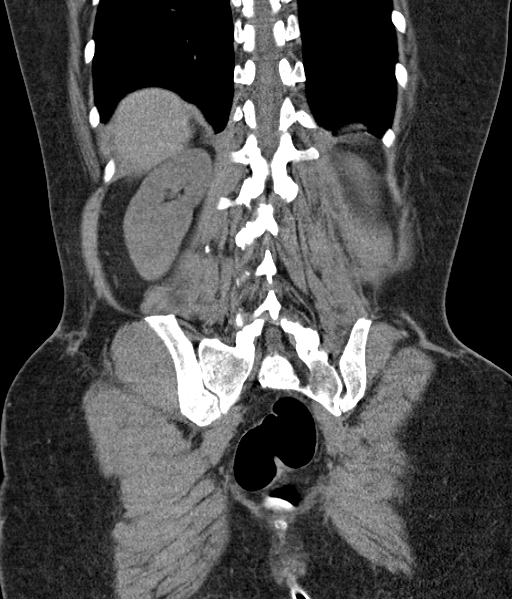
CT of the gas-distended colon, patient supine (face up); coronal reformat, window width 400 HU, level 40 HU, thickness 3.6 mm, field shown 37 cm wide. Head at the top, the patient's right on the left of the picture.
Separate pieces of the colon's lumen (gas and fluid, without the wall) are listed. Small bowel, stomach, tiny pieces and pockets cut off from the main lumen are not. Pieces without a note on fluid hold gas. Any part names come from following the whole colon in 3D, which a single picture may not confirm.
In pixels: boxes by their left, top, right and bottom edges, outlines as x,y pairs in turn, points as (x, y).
The open lumen of the colon shows in 2 places.
1. Upper rectum or lowest sigmoid colon, near the midline: outline (282,400,301,404,310,417,314,433,311,456,305,463,293,466,271,451,274,470,267,482,262,486,246,487,238,481,236,474,241,441,246,434,260,428,268,416,277,419,280,414,275,411,275,405); 3.3 cm wide.
2. Rectum near the sigmoid colon: (l=265, t=498, r=294, b=508); 0.8 cm wide; fluid-filled, almost no gas, tagged bright, near 400 HU.